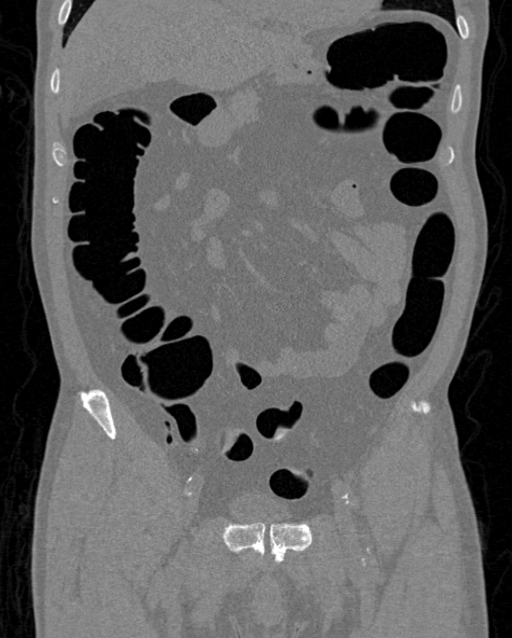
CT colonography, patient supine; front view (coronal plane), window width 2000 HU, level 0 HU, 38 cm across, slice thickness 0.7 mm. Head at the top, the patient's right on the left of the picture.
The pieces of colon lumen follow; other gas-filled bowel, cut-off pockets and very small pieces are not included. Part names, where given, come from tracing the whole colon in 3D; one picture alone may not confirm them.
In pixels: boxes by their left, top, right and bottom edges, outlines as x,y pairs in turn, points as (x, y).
16 separate pieces of colon lumen.
1. Colon, on the patient's right: (l=68, t=109, r=150, b=303); 3.8 cm wide; filled with gas.
2. Colon, on the patient's right: outline (142,295,145,295,147,297,147,300,142,306,134,310,130,314,120,316,118,312,120,307,137,299); 0.8 cm wide; no fluid.
3. Colon, on the patient's right: (l=122, t=307, r=163, b=342); 2.0 cm wide; gas-filled, no fluid.
4. Colon, on the patient's right: (l=141, t=336, r=211, b=398); 4.1 cm wide; no fluid.
5. Colon, on the patient's right: outline (179,317,187,317,191,323,190,328,184,334,178,337,171,338,170,340,162,340,163,334,168,325); 1.3 cm wide; gas-filled, no fluid.
6. Colon, near the midline: (l=228, t=434, r=252, b=460); 1.4 cm wide; gas-filled, no fluid.
7. Colon, near the midline: outline (295,402,300,403,301,411,299,416,289,427,279,424,275,428,271,437,266,437,261,433,257,427,257,418,262,412,268,410,269,408,277,408,282,412,288,412,290,407); 1.6 cm wide; no fluid.
8. Colon, near the midline: (l=270, t=469, r=306, b=498); 1.9 cm wide; gas only.
9. Colon, on the patient's left: (l=314, t=107, r=338, b=128); 1.4 cm wide; no fluid.
10. Colon, on the patient's left: (l=327, t=22, r=446, b=88); 4.3 cm wide; filled with gas.
11. Colon, on the patient's left: (l=344, t=107, r=375, b=129); 1.4 cm wide; no fluid.
12. Colon, on the patient's left: (l=370, t=363, r=408, b=397); 2.1 cm wide; gas-filled, no fluid.
13. Colon, on the patient's left: (l=383, t=112, r=440, b=162); 3.6 cm wide; no fluid.
14. Colon, on the patient's left: (l=390, t=87, r=432, b=108); 1.6 cm wide; gas only.
15. Colon, on the patient's left: (l=391, t=168, r=436, b=205); 2.8 cm wide; no fluid.
16. Colon, on the patient's left: outline (437,213,444,214,453,228,451,257,443,274,428,277,441,281,443,286,434,331,418,354,408,356,395,348,393,331,406,306,417,238,429,218); 2.8 cm wide; gas only.